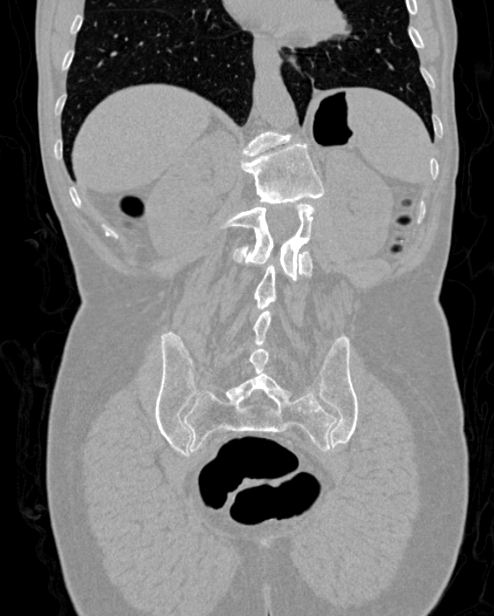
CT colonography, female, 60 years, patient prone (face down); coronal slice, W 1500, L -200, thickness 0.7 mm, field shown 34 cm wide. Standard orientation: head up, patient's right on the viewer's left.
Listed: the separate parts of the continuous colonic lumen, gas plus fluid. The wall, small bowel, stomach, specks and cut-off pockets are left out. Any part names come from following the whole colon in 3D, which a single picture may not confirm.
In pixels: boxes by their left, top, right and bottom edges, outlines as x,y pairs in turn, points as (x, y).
The open lumen of the colon shows in 3 places.
1. Ascending colon near the hepatic flexure, on the patient's right: (l=121, t=197, r=142, b=216); 1.2 cm wide; gas-filled, no fluid.
2. Upper rectum or lowest sigmoid colon, near the midline: outline (245,437,271,440,284,447,297,459,295,469,272,478,243,477,235,489,226,493,221,506,216,508,206,504,199,485,201,471,217,457,223,445); 2.7 cm wide; filled with gas.
3. Rectum near the sigmoid colon, near the midline: outline (302,472,312,475,319,485,317,496,305,510,290,517,271,517,254,524,245,524,232,517,231,507,239,492,262,485,278,487); 2.4 cm wide; gas-filled, no fluid.